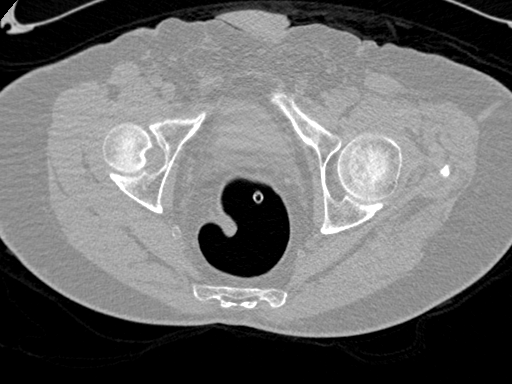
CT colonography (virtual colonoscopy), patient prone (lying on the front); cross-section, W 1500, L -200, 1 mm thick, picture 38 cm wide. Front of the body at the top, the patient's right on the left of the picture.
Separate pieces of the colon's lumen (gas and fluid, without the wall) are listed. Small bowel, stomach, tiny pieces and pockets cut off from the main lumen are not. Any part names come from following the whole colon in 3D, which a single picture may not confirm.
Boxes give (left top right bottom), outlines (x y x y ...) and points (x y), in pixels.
The slice lies about 13 cm below the iliac crests. The open lumen of the colon shows in one place.
Rectum, near the midline, at (198 180 288 276): 3.8 cm wide, gas-filled, no fluid.